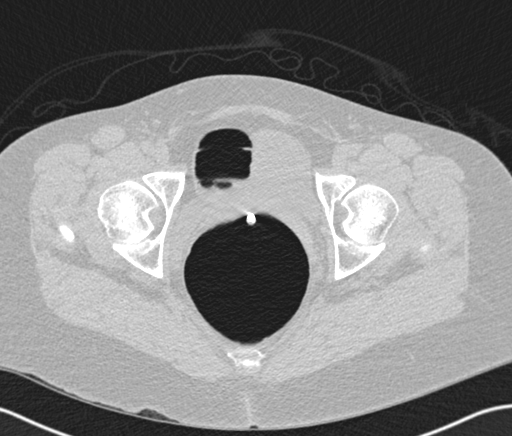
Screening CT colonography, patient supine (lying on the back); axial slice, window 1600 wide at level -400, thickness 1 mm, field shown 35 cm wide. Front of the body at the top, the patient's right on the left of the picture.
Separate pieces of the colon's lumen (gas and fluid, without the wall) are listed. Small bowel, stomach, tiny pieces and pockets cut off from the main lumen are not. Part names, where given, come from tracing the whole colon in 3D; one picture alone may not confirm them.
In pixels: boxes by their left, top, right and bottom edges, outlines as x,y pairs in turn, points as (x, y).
The slice lies about 12 cm below the top of the iliac crests. 2 separate pieces of colon lumen.
1. Rectum, across the midline: (l=185, t=215, r=308, b=342); 7.7 cm wide; gas, with bright residue at its wall.
2. Cecum, near the midline: (l=196, t=129, r=250, b=202); 3.4 cm wide; almost all gas.
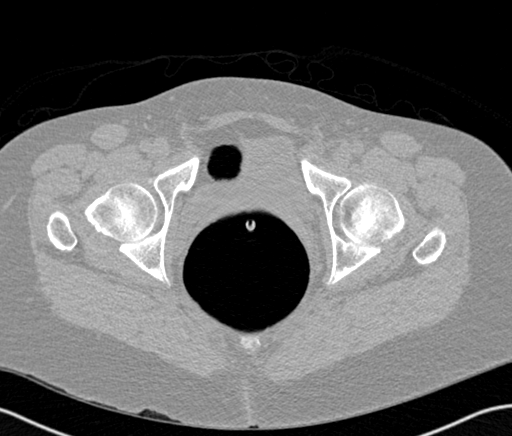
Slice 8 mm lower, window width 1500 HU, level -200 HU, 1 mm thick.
The open lumen of the colon shows in 2 places.
1. Rectum, across the midline: (l=183, t=212, r=308, b=330); 7.9 cm wide; gas only.
2. Cecum, near the midline: (l=208, t=145, r=240, b=184); 2.0 cm wide; almost all gas.
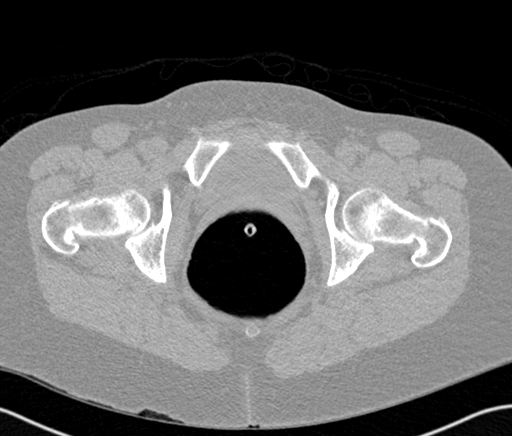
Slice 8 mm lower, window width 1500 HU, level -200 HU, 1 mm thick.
One piece of colon lumen.
1. Rectum, across the midline: (l=187, t=212, r=304, b=316); 7.1 cm wide; filled with gas.